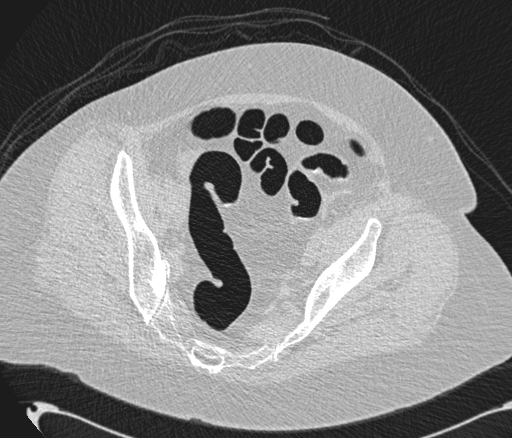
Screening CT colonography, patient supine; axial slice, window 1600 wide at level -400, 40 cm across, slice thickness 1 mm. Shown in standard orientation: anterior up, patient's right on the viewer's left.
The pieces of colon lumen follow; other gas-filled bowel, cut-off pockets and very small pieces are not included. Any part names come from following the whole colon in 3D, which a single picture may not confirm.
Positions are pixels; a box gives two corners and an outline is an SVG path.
The slice lies about 9 cm below the iliac crests. Colon lumen: 4 pieces.
1. Sigmoid colon near the rectum, on the patient's right: outline M212 151L229 155L239 167L240 184L232 201H223L210 181L205 180L202 187L215 205L222 221L221 231L232 242L250 285L245 307L223 329L210 325L195 309L194 293L201 282L207 281L217 288L224 284L199 254L189 227L190 176L201 155Z; 3.0 cm wide; gas-filled, no fluid.
2. Cecum, on the patient's right: x1=192 y1=108 x2=234 y2=138; 2.1 cm wide; gas-filled, no fluid.
3. Sigmoid colon, on the patient's left: x1=288 y1=171 x2=320 y2=216; 1.7 cm wide; gas-filled, no fluid.
4. Sigmoid colon, on the patient's left: outline M318 154L330 155L339 160L340 163L345 166V175L331 176L324 172V170L318 165L314 168L305 167L303 165V160Z; 1.4 cm wide; no fluid.